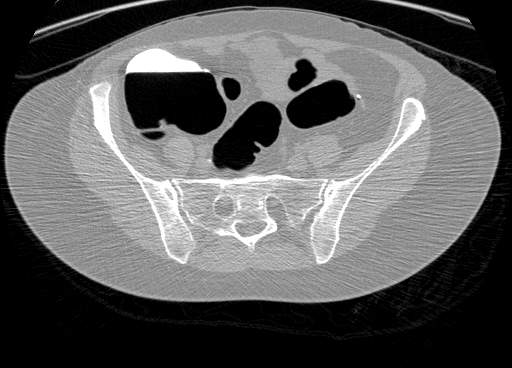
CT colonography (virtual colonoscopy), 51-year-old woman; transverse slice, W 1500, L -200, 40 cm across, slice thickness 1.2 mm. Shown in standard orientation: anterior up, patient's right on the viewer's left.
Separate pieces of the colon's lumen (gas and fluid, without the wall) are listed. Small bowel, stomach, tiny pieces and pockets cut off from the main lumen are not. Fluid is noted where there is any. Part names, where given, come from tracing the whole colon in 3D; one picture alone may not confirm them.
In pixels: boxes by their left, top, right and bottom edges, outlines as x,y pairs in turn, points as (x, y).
Patient prone: fluid settles along the anterior wall.
Height: about 5 cm below the iliac crests. The open lumen of the colon shows in 4 places.
1. Cecum, on the patient's right: (l=125, t=49, r=225, b=133); 5.2 cm wide; 20% of it is fluid, contrast-tagged, about 1740 HU, up to 22 mm deep, fluid at (l=127, t=49, r=209, b=76).
2. Cecum, on the patient's right: (l=143, t=132, r=163, b=138); 0.5 cm wide.
3. Sigmoid colon, near the midline: outline (257,102,269,103,278,110,280,122,276,137,266,146,254,140,253,143,259,150,254,151,253,160,241,168,217,166,213,153,215,145,249,107); 2.8 cm wide.
4. Sigmoid colon, on the patient's left: (l=287, t=81, r=354, b=127); 2.9 cm wide.